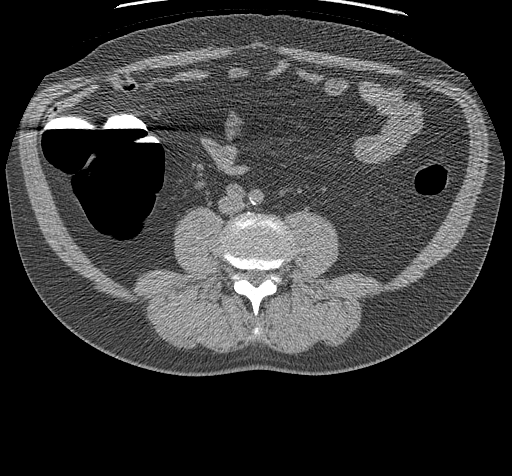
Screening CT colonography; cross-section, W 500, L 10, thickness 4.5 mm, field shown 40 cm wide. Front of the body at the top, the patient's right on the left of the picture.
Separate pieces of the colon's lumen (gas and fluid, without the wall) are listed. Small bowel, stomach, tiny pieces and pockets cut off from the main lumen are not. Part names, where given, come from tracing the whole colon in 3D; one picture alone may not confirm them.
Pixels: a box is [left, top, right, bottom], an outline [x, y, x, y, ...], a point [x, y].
The fluid lies against the anterior wall of the bowel, so the patient is prone (face down).
The slice lies about 3 cm above the top of the iliac crests. The open lumen of the colon shows in 2 places.
Ascending colon near the cecum, on the patient's right, at outline [123, 115, 130, 115, 144, 125, 146, 133, 130, 139, 130, 143, 139, 144, 147, 137, 157, 140, 163, 152, 162, 180, 158, 189, 149, 190, 154, 197, 147, 214, 103, 232, 88, 217, 73, 183, 81, 172, 86, 180, 91, 177, 94, 169, 90, 166, 99, 151, 93, 149, 80, 167, 66, 171, 45, 155, 44, 129, 59, 118, 102, 127, 110, 118]: 4.9 cm wide, about 15% fluid, tagged bright, near 880 HU, up to 14 mm deep, fluid at [44, 115, 144, 132] and [140, 137, 157, 144]. Descending colon, on the patient's left, at [415, 166, 445, 193]: 1.8 cm wide, filled with gas.